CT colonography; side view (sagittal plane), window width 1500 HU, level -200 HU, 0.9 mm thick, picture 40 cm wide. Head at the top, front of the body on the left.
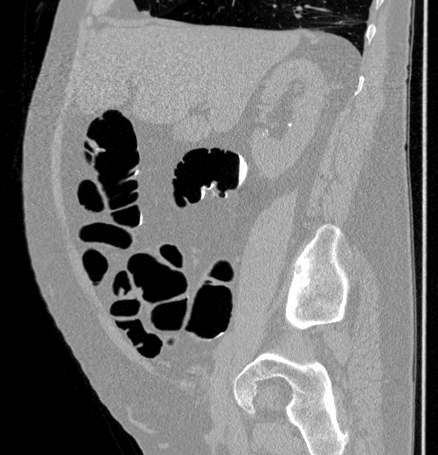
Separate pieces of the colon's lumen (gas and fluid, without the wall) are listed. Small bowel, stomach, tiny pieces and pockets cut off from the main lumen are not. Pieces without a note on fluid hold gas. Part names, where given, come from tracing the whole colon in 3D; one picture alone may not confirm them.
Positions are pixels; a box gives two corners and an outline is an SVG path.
Patient supine: fluid settles along the back wall.
The plane lies 7 cm right of the midline. The open lumen of the colon shows in 7 places.
Transverse colon at outline M108 111H116L129 121L138 154L137 163L127 172L128 175L132 174L117 182L136 181V187L129 192L136 193V198L115 208L110 206V198L95 167L96 157L106 149L87 135L91 123L95 119L102 120L103 114Z: 3.3 cm wide. Transverse colon at x1=111 y1=206 x2=139 y2=226: 1.6 cm wide, gas-filled; some tagged residue lies along the wall. Cecum at outline M137 254L148 255L170 270L180 272L185 279L184 291L157 301L146 300L143 296L144 290L141 286L136 285L134 274L128 268L130 258Z: 3.1 cm wide. Cecum at x1=152 y1=299 x2=186 y2=329: 2.4 cm wide. Transverse colon running into the right colic (hepatic) flexure at outline M202 148L206 149L208 154L211 149L216 148L224 153L227 151L241 155L247 172L240 184L228 187L222 192L218 188V181L212 179L209 186L204 184L199 187V199L191 202L182 195L185 203L179 206L174 194L173 180L177 179L175 170L180 162H185L183 158L187 153Z: 3.1 cm wide, about 10% fluid, tagged (1050 HU), up to 10 mm deep, fluid at x1=237 y1=154 x2=247 y2=184. Sigmoid colon at x1=186 y1=285 x2=231 y2=337: 3.5 cm wide. Sigmoid colon at x1=211 y1=261 x2=232 y2=281: 1.6 cm wide.